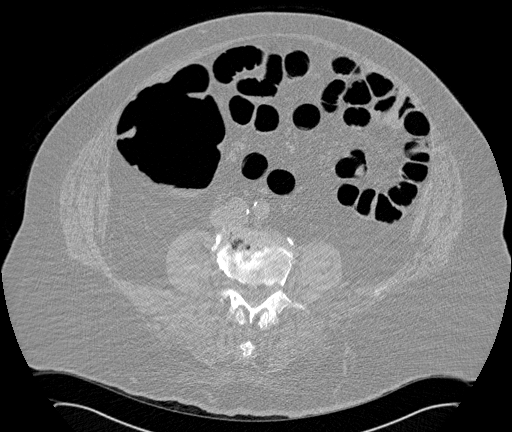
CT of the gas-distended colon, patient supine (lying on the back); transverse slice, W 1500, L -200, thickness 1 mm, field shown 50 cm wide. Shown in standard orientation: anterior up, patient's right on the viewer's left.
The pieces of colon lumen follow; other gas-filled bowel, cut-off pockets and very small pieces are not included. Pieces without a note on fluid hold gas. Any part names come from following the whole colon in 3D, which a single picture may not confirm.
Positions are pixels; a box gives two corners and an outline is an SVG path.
The slice lies at the iliac crests. 2 separate pieces of colon lumen.
1. Colon, on the patient's right: x1=117 y1=64 x2=224 y2=188; 7.9 cm wide.
2. Colon, on the patient's left: outline M355 150H359L363 153L365 163L360 162L355 168L352 176H339L336 172V165L340 160L344 158H355L356 157L351 153Z; 1.8 cm wide.